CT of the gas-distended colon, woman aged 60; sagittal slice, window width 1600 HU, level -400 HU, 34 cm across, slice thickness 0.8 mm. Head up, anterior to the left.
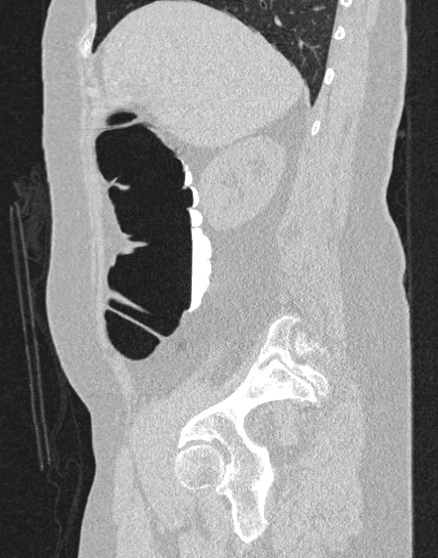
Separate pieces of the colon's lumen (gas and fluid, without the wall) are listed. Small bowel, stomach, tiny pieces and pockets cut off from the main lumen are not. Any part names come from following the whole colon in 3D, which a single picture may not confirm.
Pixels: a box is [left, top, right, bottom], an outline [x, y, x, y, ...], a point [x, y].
Position: supine (lying on the back), as the fluid layers on the back side.
The plane lies 6 cm right of the midline. Colon lumen: 3 pieces.
| Part | Place | Width | Content |
| --- | --- | --- | --- |
| ascending colon near the hepatic flexure | outline [136, 124, 152, 132, 186, 165, 191, 182, 181, 188, 196, 189, 198, 202, 192, 209, 201, 216, 196, 227, 210, 246, 210, 272, 199, 303, 191, 310, 183, 309, 184, 316, 168, 335, 109, 304, 113, 300, 150, 312, 109, 286, 108, 274, 117, 256, 131, 254, 149, 244, 131, 240, 133, 235, 122, 230, 109, 188, 115, 186, 124, 191, 130, 185, 116, 181, 118, 176, 106, 179, 96, 151, 101, 133] | 5.7 cm | fluid fills about 10%, contrast-tagged, about 1020 HU, up to 20 mm deep, fluid at [182, 165, 191, 185] and [186, 186, 210, 310] |
| stretch from the ascending colon to the cecum | outline [106, 310, 116, 313, 153, 335, 158, 339, 158, 343, 144, 357, 128, 357, 115, 347, 109, 337, 105, 318] | 2.5 cm | gas only |
| hepatic flexure | [108, 113, 135, 124] | 0.8 cm | gas only |